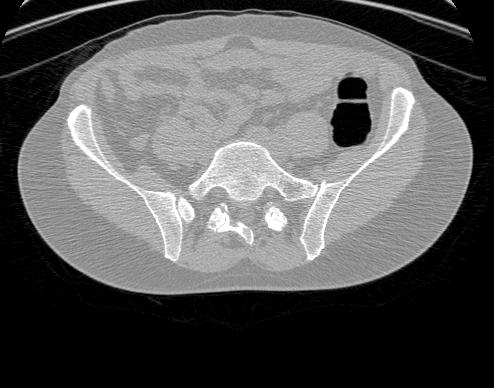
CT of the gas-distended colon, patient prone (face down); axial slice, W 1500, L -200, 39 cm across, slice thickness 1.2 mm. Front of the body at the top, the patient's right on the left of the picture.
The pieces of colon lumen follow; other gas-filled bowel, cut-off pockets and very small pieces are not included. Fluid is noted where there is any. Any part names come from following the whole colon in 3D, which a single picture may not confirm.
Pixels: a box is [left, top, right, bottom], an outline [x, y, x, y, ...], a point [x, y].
The slice lies about 4 cm below the iliac crests. 2 separate pieces of colon lumen.
1. Colonic loop, on the patient's left: [331, 103, 370, 146]; 2.8 cm wide.
2. Colonic loop, on the patient's left: [338, 78, 366, 98]; 1.5 cm wide.